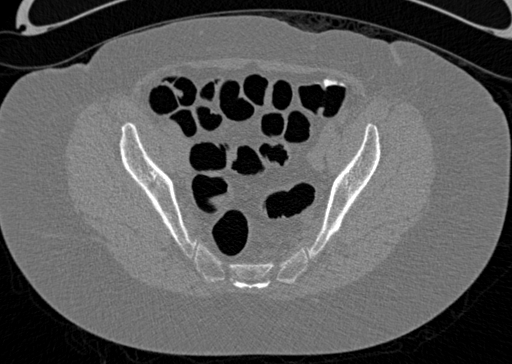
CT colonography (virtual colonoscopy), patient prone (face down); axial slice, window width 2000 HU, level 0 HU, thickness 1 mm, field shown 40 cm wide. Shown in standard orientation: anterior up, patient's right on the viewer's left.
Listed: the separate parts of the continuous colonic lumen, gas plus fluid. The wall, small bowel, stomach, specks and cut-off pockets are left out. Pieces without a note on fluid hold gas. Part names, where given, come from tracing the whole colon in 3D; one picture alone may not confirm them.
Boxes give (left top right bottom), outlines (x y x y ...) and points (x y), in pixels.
Level: about 8 cm below the top of the iliac crests. Colon lumen: 4 pieces.
| Part | Side | Place | Width | Content |
| --- | --- | --- | --- | --- |
| sigmoid colon | on the patient's right | outline (197 175 203 175 209 178 220 178 226 184 226 190 224 192 206 198 207 204 212 206 211 207 214 209 211 211 207 211 201 208 194 196 192 185 193 180) | 1.7 cm | gas |
| rectosigmoid region | near the midline | (212 210 247 254) | 2.6 cm | gas |
| sigmoid colon | on the patient's left | (266 183 314 217) | 1.8 cm | gas |
| sigmoid colon | on the patient's left | (299 80 344 116) | 2.1 cm | about 10% fluid, tagged (770 HU), up to 5 mm deep, fluid at (320 80 342 86) |